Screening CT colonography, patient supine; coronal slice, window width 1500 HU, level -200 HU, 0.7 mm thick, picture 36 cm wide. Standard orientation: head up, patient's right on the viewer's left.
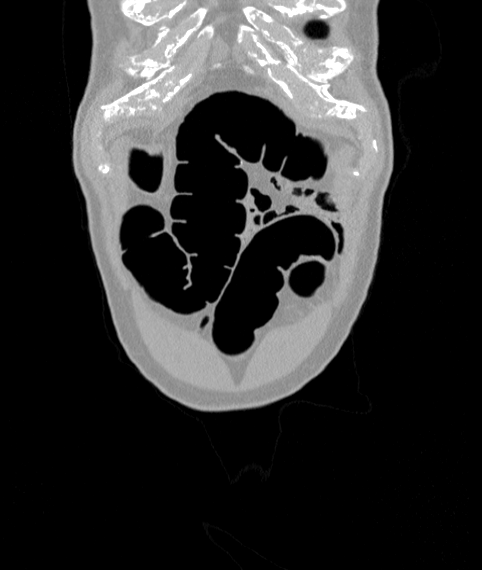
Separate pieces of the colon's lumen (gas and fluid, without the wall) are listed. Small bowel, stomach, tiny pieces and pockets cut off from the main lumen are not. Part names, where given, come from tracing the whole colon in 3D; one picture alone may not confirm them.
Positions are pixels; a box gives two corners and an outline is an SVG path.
The open lumen of the colon shows in 3 places.
1. Transverse colon, across the midline: outline M227 92L270 102L293 123L296 137L318 143L325 168L318 178L293 180L281 174L287 155L277 170L265 167V142L251 162L214 134L238 159L233 167L246 175V191L234 200L244 208V226L233 234L239 248L233 264L222 266L230 272L216 299L181 313L153 299L125 265L121 226L134 207L159 212L162 229L148 237H171L185 255L182 289L192 285L190 258L198 253L186 251L172 232L173 223L187 222L172 217V201L193 194L175 188L177 166L189 162L177 157L176 138L199 102Z; 4.0 cm wide; no fluid.
2. Sigmoid colon, near the midline: outline M296 216L313 217L328 228L334 242L331 258L325 259L319 253H300L287 268L277 265L283 282L274 294L277 305L271 317L252 331L253 339L244 350H221L213 337L215 310L241 254L264 228Z; 3.9 cm wide; gas-filled, no fluid.
3. Sigmoid colon, on the patient's left: x1=289 y1=262 x2=323 y2=295; 2.2 cm wide; gas only.